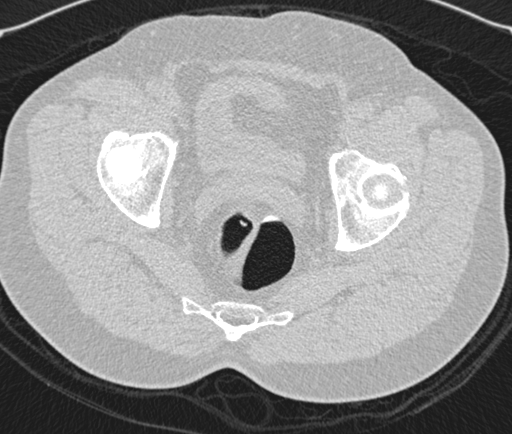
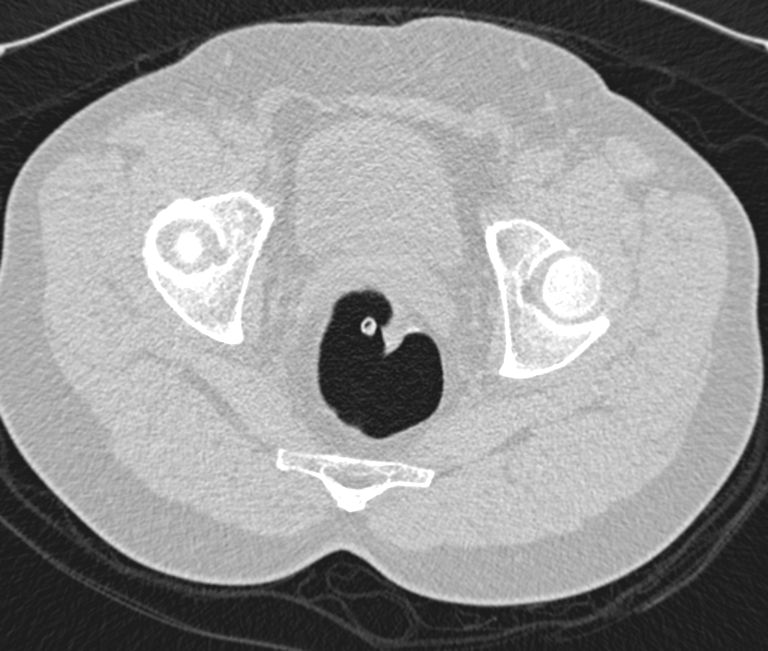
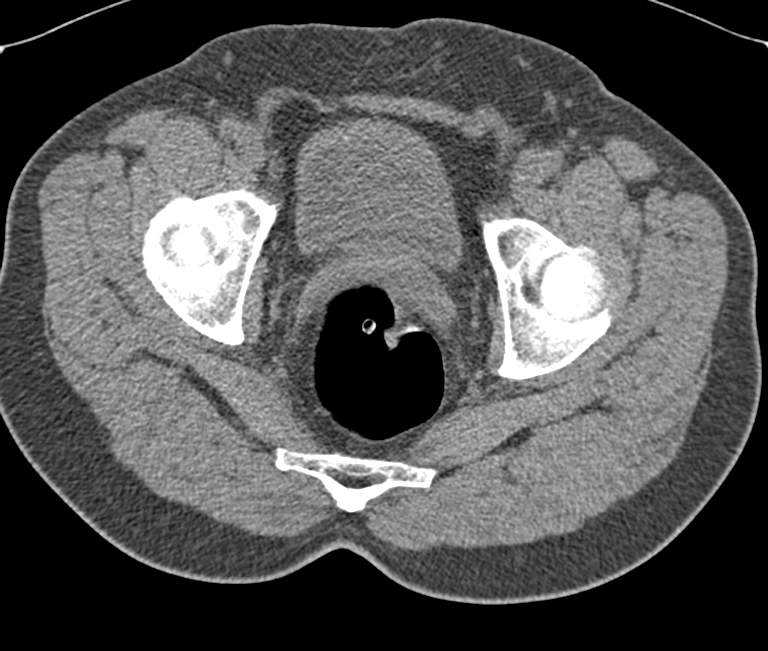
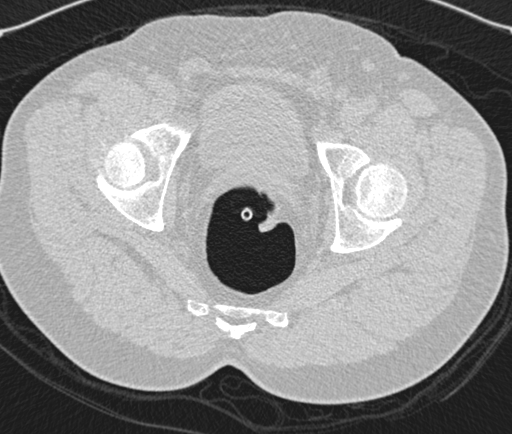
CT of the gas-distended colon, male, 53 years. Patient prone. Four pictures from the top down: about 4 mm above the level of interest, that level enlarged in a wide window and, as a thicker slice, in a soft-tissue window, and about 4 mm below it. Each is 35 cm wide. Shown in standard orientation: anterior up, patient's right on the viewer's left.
The slice lies about 12 cm below the iliac crests.
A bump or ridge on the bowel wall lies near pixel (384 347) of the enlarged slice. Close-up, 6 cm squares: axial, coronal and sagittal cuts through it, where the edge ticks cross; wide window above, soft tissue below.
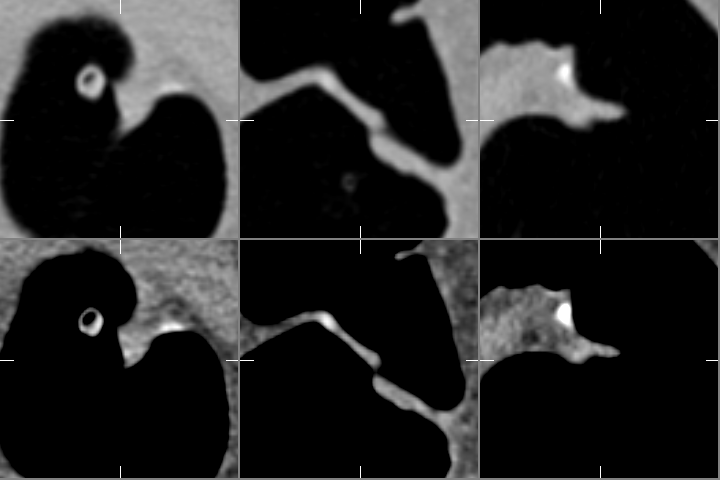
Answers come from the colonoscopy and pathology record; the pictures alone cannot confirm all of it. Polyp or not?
No polyp was recorded on CT or at colonoscopy, so this is likely a fold or residue.